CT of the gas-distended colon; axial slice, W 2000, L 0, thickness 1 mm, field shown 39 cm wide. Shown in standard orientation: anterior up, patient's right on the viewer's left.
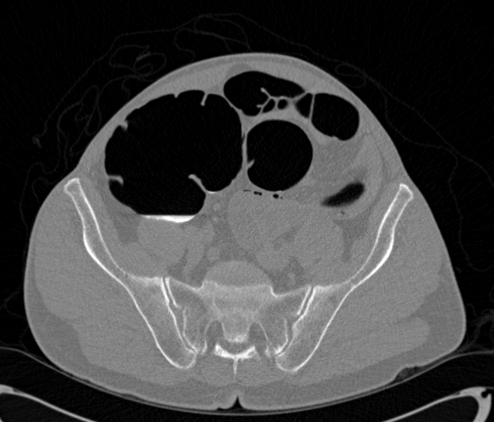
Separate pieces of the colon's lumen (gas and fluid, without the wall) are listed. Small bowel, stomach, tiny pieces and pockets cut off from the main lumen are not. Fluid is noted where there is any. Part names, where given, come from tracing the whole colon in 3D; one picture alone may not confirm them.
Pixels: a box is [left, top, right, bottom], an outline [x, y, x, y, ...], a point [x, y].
Position: supine (lying on the back), as the fluid layers on the posterior side.
The slice lies about 7 cm below the iliac crests. The open lumen of the colon shows in 2 places.
1. Loop of colon, on the patient's right: [105, 90, 241, 222]; 6.4 cm wide; a little fluid, tagged bright, near 750 HU, up to 7 mm deep, fluid at [141, 214, 194, 222].
2. Loop of colon, near the midline: [247, 121, 311, 190]; 4.5 cm wide.